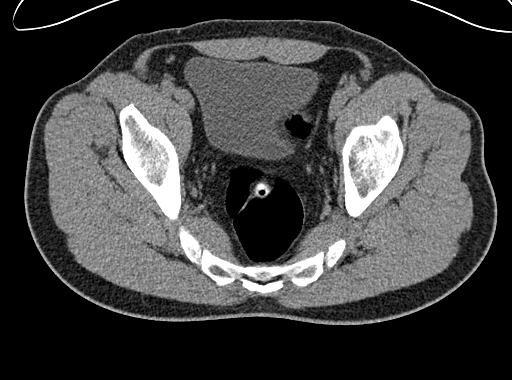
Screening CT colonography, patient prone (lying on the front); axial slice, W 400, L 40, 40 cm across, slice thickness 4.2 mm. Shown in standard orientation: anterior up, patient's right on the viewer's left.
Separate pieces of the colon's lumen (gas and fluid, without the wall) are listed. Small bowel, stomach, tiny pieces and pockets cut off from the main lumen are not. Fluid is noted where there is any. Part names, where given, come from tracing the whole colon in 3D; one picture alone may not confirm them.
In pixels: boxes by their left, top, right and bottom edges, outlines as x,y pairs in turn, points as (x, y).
Level: about 10 cm below the iliac crests. Colon lumen: 2 pieces.
| Part | Side | Place | Width |
| --- | --- | --- | --- |
| upper rectum or lowest sigmoid colon | near the midline | outline (242,173,244,173,245,175,253,175,245,185,243,201,235,213,232,214,228,208,229,193,233,182,238,177,237,176,240,176) | 1.2 cm |
| upper rectum or lowest sigmoid colon | near the midline | (l=235, t=185, r=302, b=258) | 4.1 cm |
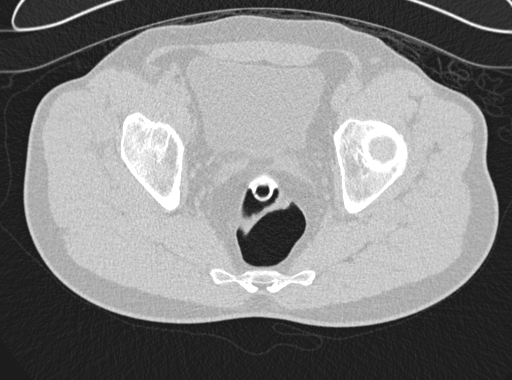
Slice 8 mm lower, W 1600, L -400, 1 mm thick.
2 separate pieces of colon lumen.
| Part | Side | Place | Width | Content |
| --- | --- | --- | --- | --- |
| upper rectum or lowest sigmoid colon | near the midline | outline (291,205,301,212,305,224,286,256,269,265,247,262,242,254,237,231,241,231,245,237,262,217,268,213,288,209) | 3.4 cm | gas |
| rectum near the sigmoid colon | near the midline | outline (274,181,276,184,275,189,277,190,277,193,273,201,264,205,261,209,256,210,254,212,253,211,250,214,248,214,244,209,244,201,247,192,250,190,253,197,256,200,261,203,264,203,273,195) | 1.1 cm | gas-filled; some tagged residue lies along the wall |
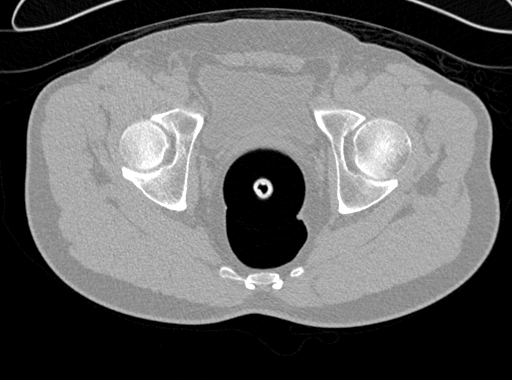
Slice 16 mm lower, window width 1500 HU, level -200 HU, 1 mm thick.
Colon lumen: one piece.
| Part | Side | Place | Width | Content |
| --- | --- | --- | --- | --- |
| rectum | near the midline | (l=223, t=150, r=306, b=268) (less an island that is not lumen, at outline (260,176,268,178,272,182,274,187,272,195,266,200,259,200,254,194,251,187,253,181)) | 5.3 cm | gas-filled; some tagged residue lies along the wall |